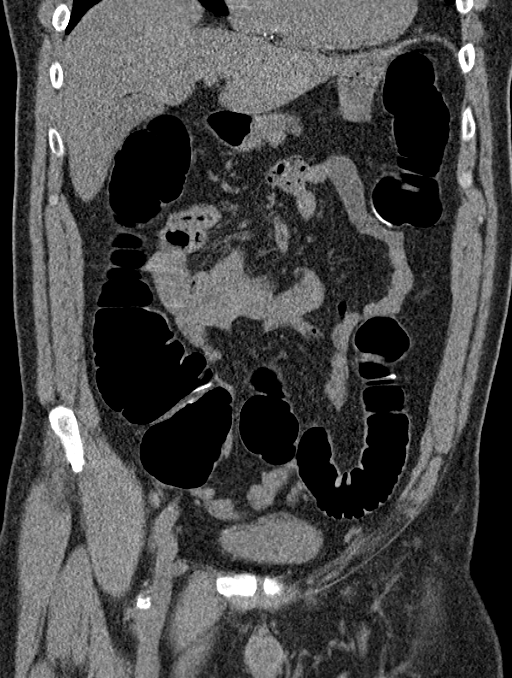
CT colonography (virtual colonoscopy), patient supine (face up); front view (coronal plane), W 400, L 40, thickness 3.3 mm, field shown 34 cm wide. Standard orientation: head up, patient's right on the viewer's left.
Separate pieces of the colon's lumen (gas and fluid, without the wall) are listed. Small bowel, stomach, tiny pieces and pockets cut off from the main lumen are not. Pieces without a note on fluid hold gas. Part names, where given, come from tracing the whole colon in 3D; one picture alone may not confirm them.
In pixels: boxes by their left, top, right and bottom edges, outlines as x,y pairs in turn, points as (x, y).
Colon lumen: 15 pieces.
| Part | Side | Place | Width | Content |
| --- | --- | --- | --- | --- |
| ascending colon near the cecum | on the patient's right | (l=95, t=309, r=204, b=422) | 4.8 cm | gas |
| ascending colon | on the patient's right | (l=100, t=282, r=150, b=305) | 1.4 cm | gas |
| ascending colon near the hepatic flexure | on the patient's right | (l=110, t=118, r=189, b=221) | 4.0 cm | gas |
| ascending colon | on the patient's right | (l=111, t=270, r=133, b=276) | 0.5 cm | gas |
| ascending colon | on the patient's right | (l=115, t=252, r=141, b=266) | 0.9 cm | gas |
| ascending colon | on the patient's right | (l=120, t=236, r=135, b=246) | 0.6 cm | gas |
| cecum | on the patient's right | outline (216,389,229,396,226,402,230,409,229,427,203,482,184,487,160,480,142,459,145,435) | 4.3 cm | gas |
| sigmoid colon | near the midline | outline (260,373,273,379,280,394,277,398,286,403,287,412,295,419,296,434,290,443,293,451,289,458,282,461,272,461,266,459,262,452,252,451,241,433,241,415,246,403,256,396,272,395,267,388,257,383,256,378) | 3.4 cm | gas |
| sigmoid colon | on the patient's left | outline (377,415,403,415,406,419,399,470,388,492,375,506,362,506,358,516,346,516,343,510,336,517,321,506,301,475,298,454,303,437,311,429,323,432,329,452,327,464,335,474,332,487,339,490,345,474,343,484,349,489,352,472,365,471,364,456,371,447,367,440,371,435,369,419) | 2.4 cm | gas |
| sigmoid-descending junction | on the patient's left | (l=356, t=319, r=403, b=358) | 2.3 cm | gas |
| sigmoid colon | on the patient's left | (l=362, t=365, r=384, b=377) | 0.8 cm | gas |
| sigmoid colon | on the patient's left | (l=365, t=388, r=402, b=410) | 1.4 cm | gas |
| transverse colon | on the patient's left | outline (385,181,394,183,394,188,403,193,418,194,436,201,439,205,439,215,435,221,424,225,408,221,398,223,381,215,375,206,374,196,376,189) | 2.0 cm | gas, with bright residue at its wall |
| left colic (splenic) flexure running into the transverse colon | on the patient's left | (l=385, t=55, r=447, b=174) | 3.4 cm | gas |
| transverse colon | on the patient's left | (l=407, t=176, r=435, b=190) | 0.6 cm | gas |